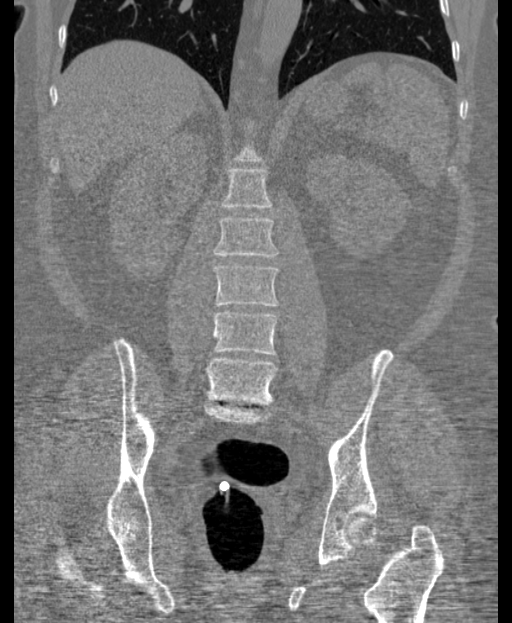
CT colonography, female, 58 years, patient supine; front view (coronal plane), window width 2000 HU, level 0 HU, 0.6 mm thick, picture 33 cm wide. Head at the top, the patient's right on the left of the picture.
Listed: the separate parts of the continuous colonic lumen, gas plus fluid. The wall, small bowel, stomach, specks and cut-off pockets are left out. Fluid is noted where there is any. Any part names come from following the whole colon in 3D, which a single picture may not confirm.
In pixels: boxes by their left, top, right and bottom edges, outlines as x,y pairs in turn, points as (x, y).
Colon lumen: 2 pieces.
| Part | Side | Place | Width |
| --- | --- | --- | --- |
| rectum | near the midline | (l=203, t=489, r=262, b=570) | 3.3 cm |
| colonic loop | near the midline | (l=217, t=439, r=287, b=485) | 2.7 cm |